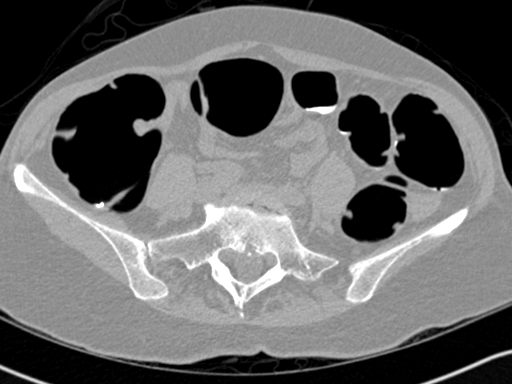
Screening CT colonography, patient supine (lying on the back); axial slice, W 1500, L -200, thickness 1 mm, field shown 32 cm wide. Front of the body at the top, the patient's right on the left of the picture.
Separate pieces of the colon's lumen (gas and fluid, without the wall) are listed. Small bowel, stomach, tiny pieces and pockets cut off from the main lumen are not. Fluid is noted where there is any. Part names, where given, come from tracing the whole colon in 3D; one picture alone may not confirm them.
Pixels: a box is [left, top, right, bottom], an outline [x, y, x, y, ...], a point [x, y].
The slice lies about 3 cm below the iliac crests. Colon lumen: 7 pieces.
1. Loop of colon, on the patient's right: [53, 74, 164, 211]; 4.6 cm wide.
2. Loop of colon, on the patient's right: [191, 82, 200, 113]; 0.5 cm wide.
3. Loop of colon, near the midline: [199, 59, 282, 135]; 4.4 cm wide.
4. Loop of colon, on the patient's left: [292, 72, 336, 112]; 2.4 cm wide; 10% of it is fluid, tagged (1040 HU), up to 6 mm deep, fluid at [307, 104, 334, 112].
5. Loop of colon, on the patient's left: [339, 95, 389, 165]; 2.3 cm wide.
6. Loop of colon, on the patient's left: [342, 185, 405, 240]; 2.8 cm wide.
7. Loop of colon, on the patient's left: [392, 94, 463, 188]; 3.6 cm wide.